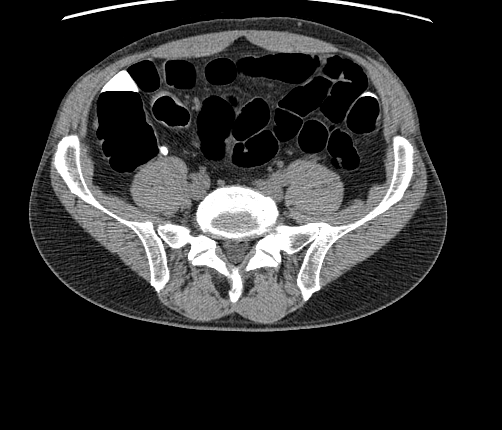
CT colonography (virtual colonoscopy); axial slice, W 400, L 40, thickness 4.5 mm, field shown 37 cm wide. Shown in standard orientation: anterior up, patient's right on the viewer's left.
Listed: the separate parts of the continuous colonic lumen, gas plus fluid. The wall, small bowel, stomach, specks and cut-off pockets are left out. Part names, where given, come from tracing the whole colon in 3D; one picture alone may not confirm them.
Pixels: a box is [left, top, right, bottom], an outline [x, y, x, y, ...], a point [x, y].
Position: prone (lying on the front), as the fluid layers on the anterior side.
Level: about 4 cm below the iliac crests. 3 separate pieces of colon lumen.
| Part | Side | Place | Width | Content |
| --- | --- | --- | --- | --- |
| cecum | on the patient's right | [98, 71, 155, 170] | 3.4 cm | 15% of it is fluid, contrast-tagged, about 1100 HU, up to 17 mm deep, fluid at [101, 71, 137, 93] |
| sigmoid colon | near the midline | [199, 98, 233, 155] | 2.3 cm | gas-filled, no fluid |
| sigmoid colon near the descending colon | on the patient's left | [348, 97, 377, 131] | 1.7 cm | gas, with bright residue at its wall |